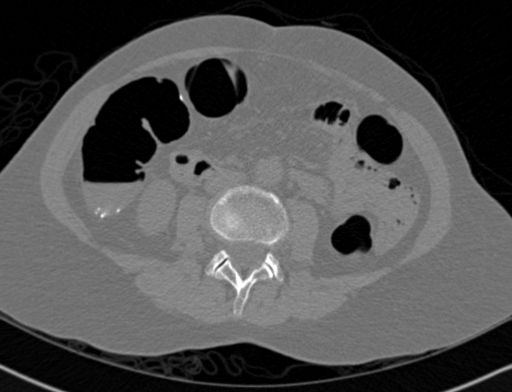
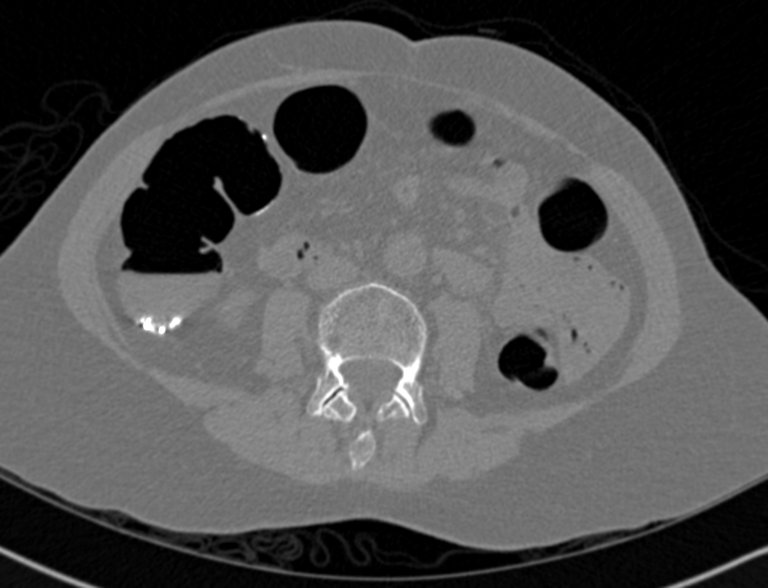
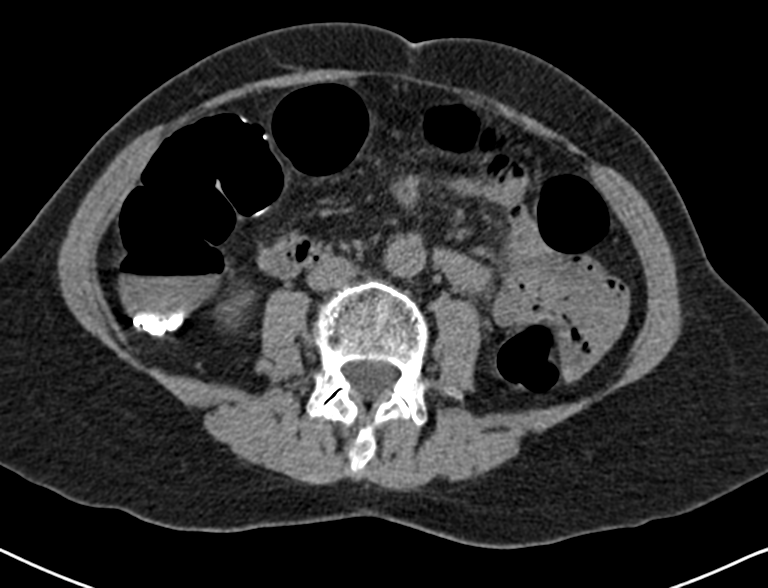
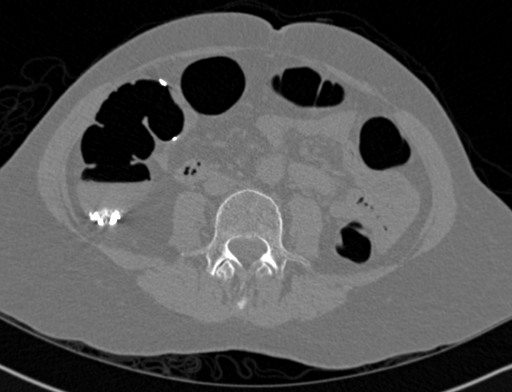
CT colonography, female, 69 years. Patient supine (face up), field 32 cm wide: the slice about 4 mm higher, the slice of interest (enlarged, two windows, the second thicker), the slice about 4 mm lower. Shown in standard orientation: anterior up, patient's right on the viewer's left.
The slice lies about 3 cm above the iliac crests.
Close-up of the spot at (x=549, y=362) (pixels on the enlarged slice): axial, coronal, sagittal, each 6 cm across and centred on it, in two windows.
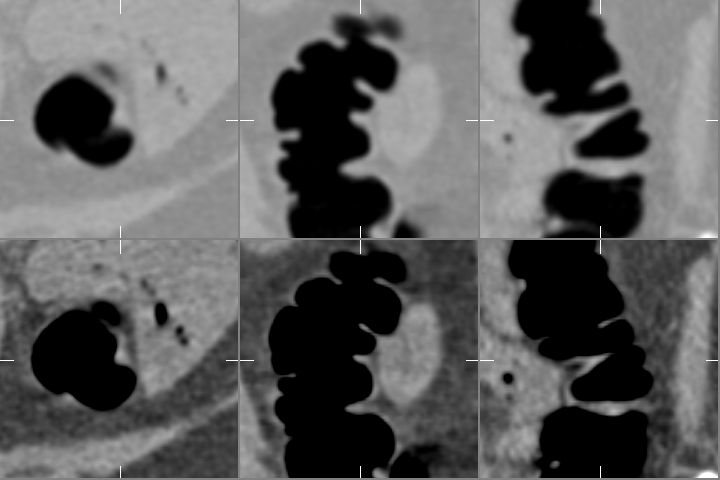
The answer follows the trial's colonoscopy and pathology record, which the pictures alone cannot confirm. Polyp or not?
No polyp was recorded on CT or at colonoscopy, so this is likely a fold or residue.